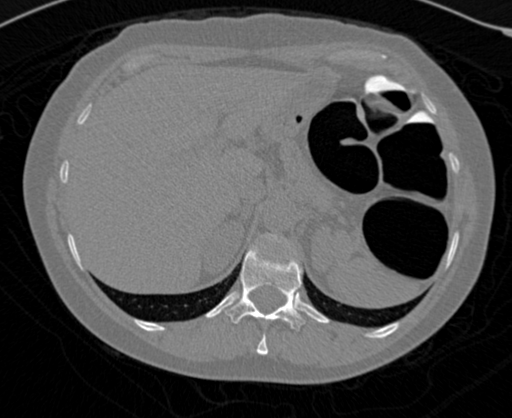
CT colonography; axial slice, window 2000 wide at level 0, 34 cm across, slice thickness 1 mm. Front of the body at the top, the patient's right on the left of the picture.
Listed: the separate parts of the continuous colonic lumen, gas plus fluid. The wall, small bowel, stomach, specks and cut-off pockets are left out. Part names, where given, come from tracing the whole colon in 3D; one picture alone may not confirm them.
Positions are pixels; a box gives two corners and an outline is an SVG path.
The fluid lies against the front wall of the bowel, so the patient is prone (lying on the front).
Level: about 16 cm above the iliac crests. 5 separate pieces of colon lumen.
1. Colon, on the patient's left: x1=308 y1=102 x2=377 y2=192; 3.0 cm wide; gas only.
2. Colon, on the patient's left: outline M362 102L368 109V118L377 119L392 116L395 118V121L388 127L380 129L377 132L374 131L370 128L367 122V114Z; 0.8 cm wide; no fluid.
3. Colon, on the patient's left: x1=363 y1=199 x2=447 y2=278; 4.6 cm wide; gas-filled, no fluid.
4. Colon, on the patient's left: outline M374 76H383L411 90L412 92H408L406 94L410 105L409 107L406 110L401 109L382 95L381 91H367V81Z; 1.3 cm wide; about 60% fluid, tagged bright, near 860 HU, up to 13 mm deep, fluid at x1=367 y1=76 x2=412 y2=94.
5. Colon, on the patient's left: x1=377 y1=112 x2=446 y2=198; 3.7 cm wide; 5% of it is fluid, contrast-tagged, about 900 HU, up to 9 mm deep, fluid at x1=406 y1=112 x2=433 y2=125.